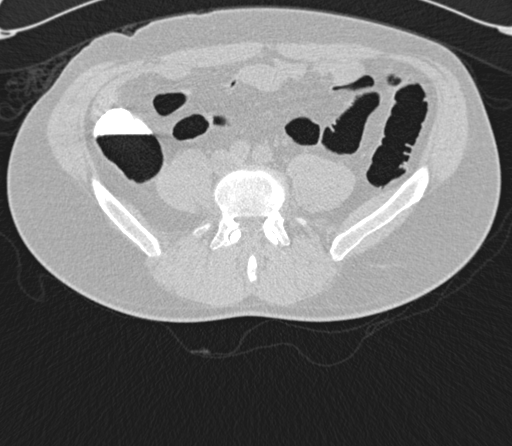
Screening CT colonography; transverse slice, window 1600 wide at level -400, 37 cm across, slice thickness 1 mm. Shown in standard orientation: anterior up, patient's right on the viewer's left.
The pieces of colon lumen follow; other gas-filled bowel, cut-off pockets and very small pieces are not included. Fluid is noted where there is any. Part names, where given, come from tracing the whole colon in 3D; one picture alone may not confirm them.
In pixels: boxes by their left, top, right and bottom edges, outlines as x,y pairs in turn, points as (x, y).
The fluid lies against the front wall of the bowel, so the patient is prone (face down).
Height: about 1 cm below the iliac crests. The open lumen of the colon shows in 2 places.
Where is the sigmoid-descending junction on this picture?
On the patient's left, outline (416,84,424,94,422,101,426,103,426,111,414,142,404,143,410,150,404,150,402,154,408,157,397,166,404,171,384,184,375,185,369,181,367,172,373,163,374,154,386,136,385,127,397,103,395,96,402,88), 2.3 cm wide.
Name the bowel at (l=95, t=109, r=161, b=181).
Cecum, 3.6 cm wide, about 35% fluid, contrast-tagged, about 1270 HU, up to 21 mm deep, fluid at (l=95, t=109, r=151, b=137).
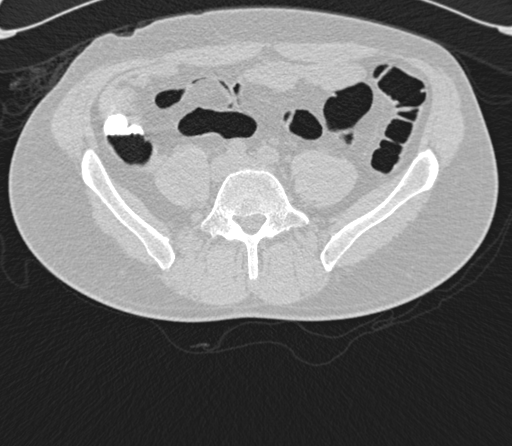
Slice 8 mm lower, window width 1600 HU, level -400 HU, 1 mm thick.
Colon lumen: 4 pieces.
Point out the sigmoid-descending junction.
On the patient's left, outline (393,120,410,123,411,127,406,139,403,142,398,143,400,150,397,154,396,161,391,168,385,172,373,167,372,159,374,152,381,147,381,141,395,142,385,133), 1.6 cm wide; on the patient's left, outline (393,68,398,69,422,83,423,86,419,89,419,92,424,93,424,98,419,104,397,106,400,102,392,98,390,94,379,86,378,83), 1.9 cm wide; on the patient's left, (l=399, t=110, r=417, b=119), 0.6 cm wide.
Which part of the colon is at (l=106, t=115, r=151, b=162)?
Cecum, 2.1 cm wide, fluid fills about 40%, tagged (910 HU), up to 16 mm deep, fluid at (l=106, t=115, r=142, b=136).
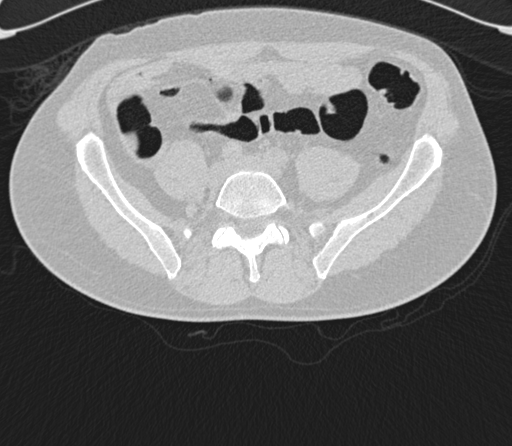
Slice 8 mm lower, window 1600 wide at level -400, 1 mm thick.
Colon lumen: one piece.
1. Sigmoid-descending junction, on the patient's left: outline (378,63,386,63,396,67,401,76,407,72,408,77,416,83,418,90,410,104,404,107,396,107,396,103,389,101,385,95,388,92,388,88,381,87,377,89,370,83,369,76,371,71); 2.0 cm wide.